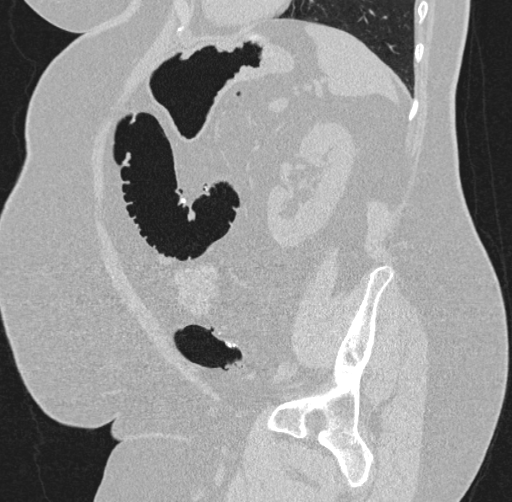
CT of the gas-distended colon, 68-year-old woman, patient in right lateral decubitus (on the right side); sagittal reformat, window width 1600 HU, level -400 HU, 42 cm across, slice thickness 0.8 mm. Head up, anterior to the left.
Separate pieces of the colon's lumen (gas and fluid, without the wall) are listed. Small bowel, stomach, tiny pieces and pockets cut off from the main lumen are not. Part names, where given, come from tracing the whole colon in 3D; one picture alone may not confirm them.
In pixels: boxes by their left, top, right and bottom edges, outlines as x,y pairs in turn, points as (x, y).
The plane lies 6 cm left of the midline. The open lumen of the colon shows in 2 places.
1. Transverse colon: outline (139,113,155,118,168,141,176,204,187,207,188,221,196,218,192,208,196,199,203,194,209,197,210,189,216,189,217,183,227,183,236,193,238,204,231,205,234,217,227,221,226,232,197,256,188,255,181,260,159,252,155,244,148,243,148,236,140,233,136,215,129,214,127,205,133,202,125,200,123,185,131,182,123,180,121,170,131,165,132,156,127,150,117,163,115,134,122,119,130,116,128,123,132,124); 3.7 cm wide; gas-filled, no fluid.
2. Sigmoid colon: outline (190,325,200,326,205,331,212,329,210,334,223,342,226,347,236,348,240,352,240,357,234,358,231,362,227,360,223,368,220,366,204,366,189,360,179,350,175,333); 2.7 cm wide; gas, with bright residue at its wall.